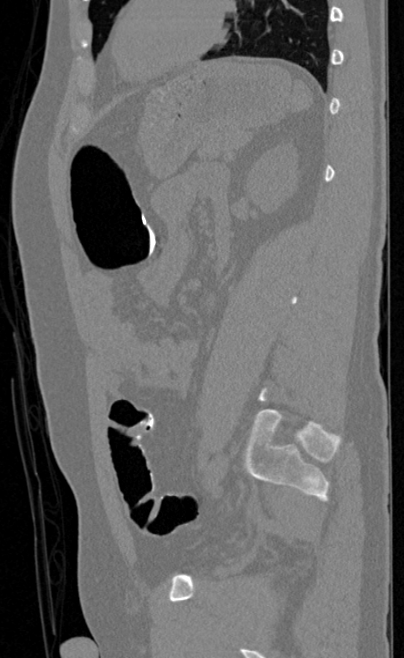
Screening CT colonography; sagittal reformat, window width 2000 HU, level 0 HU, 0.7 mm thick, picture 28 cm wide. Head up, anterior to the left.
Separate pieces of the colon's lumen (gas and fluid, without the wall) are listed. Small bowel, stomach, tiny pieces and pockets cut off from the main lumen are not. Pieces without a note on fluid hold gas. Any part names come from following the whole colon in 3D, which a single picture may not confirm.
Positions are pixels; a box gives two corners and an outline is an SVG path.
Patient supine: fluid settles along the posterior wall.
The plane lies 5 cm left of the midline. 4 separate pieces of colon lumen.
1. Transverse colon: x1=71 y1=146 x2=155 y2=267; 4.6 cm wide; a little fluid, tagged bright, near 1140 HU, fluid at x1=141 y1=215 x2=155 y2=255.
2. Sigmoid colon: outline M109 428L130 438L128 444L140 450L146 469L149 471L150 489L133 507H139L150 500L153 502L146 522L141 527L131 517L132 510L119 485L108 436Z; 2.2 cm wide; gas-filled; some tagged residue lies along the wall.
3. Sigmoid colon: outline M119 400H125L129 402L136 411L142 412L145 415L143 418L130 426L123 425L122 423L111 419L109 415L111 412L112 405Z; 1.5 cm wide.
4. Sigmoid colon: outline M166 496H175L180 500L184 497L192 498L196 504L197 514L189 521L175 525L173 529L168 532L161 534L154 533L147 527L159 514L162 501Z; 1.9 cm wide.